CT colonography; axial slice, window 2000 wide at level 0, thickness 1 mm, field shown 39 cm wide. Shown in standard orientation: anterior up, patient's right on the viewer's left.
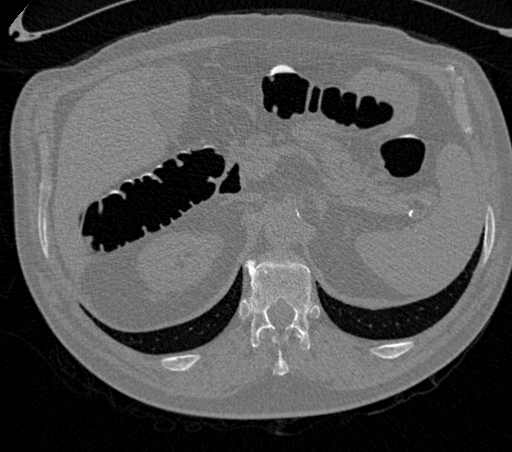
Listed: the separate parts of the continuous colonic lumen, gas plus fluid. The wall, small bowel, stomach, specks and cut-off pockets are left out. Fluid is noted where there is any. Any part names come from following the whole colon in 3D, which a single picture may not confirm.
In pixels: boxes by their left, top, right and bottom edges, outlines as x,y pairs in turn, points as (x, y).
Patient prone (lying on the front): fluid settles along the front wall.
The slice lies about 12 cm above the top of the iliac crests. Colon lumen: 5 pieces.
Loop of colon, on the patient's right, at outline (204,149,212,149,223,159,220,175,206,178,214,184,206,199,197,203,190,199,188,208,179,208,179,216,170,216,165,225,160,222,156,230,150,231,143,224,142,236,125,240,122,245,118,243,111,250,105,250,101,242,95,249,94,236,82,233,93,203,97,202,100,215,103,199,113,194,126,199,120,188,124,183,133,185,136,179,142,183,147,176,161,184,163,180,154,173,156,169,168,160,179,168,184,162,178,155): 3.4 cm wide, gas, with bright residue at its wall. Loop of colon, near the midline, at (l=262, t=65, r=308, b=118): 2.7 cm wide, fluid fills about 10%, tagged bright, near 810 HU, up to 8 mm deep, fluid at (l=268, t=65, r=294, b=75). Loop of colon, on the patient's left, at (l=309, t=87, r=319, b=111): 0.6 cm wide. Loop of colon, on the patient's left, at outline (328,88,336,88,341,100,345,93,354,94,356,110,359,108,362,98,367,96,372,97,377,105,382,102,390,106,391,115,389,119,368,127,358,126,354,122,348,125,338,122,334,118,328,117,321,108,323,93): 1.8 cm wide. Loop of colon, on the patient's left, at (l=381, t=139, r=424, b=176): 2.8 cm wide, gas, with bright residue at its wall.